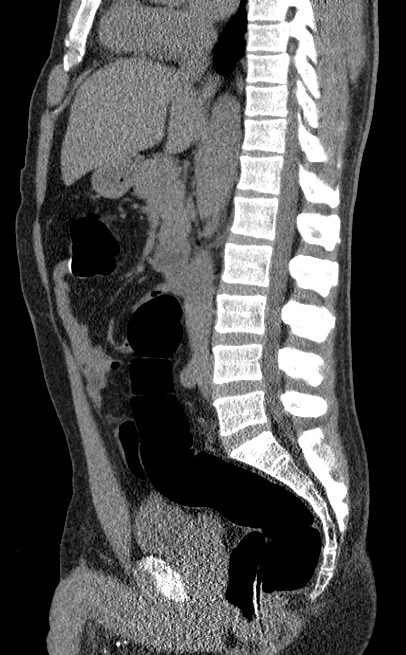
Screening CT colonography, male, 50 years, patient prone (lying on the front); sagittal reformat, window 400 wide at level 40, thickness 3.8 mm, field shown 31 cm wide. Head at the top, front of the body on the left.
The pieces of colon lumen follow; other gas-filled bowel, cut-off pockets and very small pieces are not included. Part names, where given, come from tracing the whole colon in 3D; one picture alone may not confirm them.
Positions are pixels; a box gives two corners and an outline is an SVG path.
The plane lies in the midline. 5 separate pieces of colon lumen.
1. Transverse colon: x1=68 y1=219 x2=116 y2=274; 2.7 cm wide; under 5% fluid, contrast-tagged, about 230 HU, up to 5 mm deep, fluid at x1=68 y1=261 x2=73 y2=272.
2. Sigmoid colon: x1=128 y1=297 x2=180 y2=351; 3.3 cm wide; gas only.
3. Sigmoid colon: x1=132 y1=360 x2=169 y2=393; 2.4 cm wide; gas only.
4. Stretch from the rectum to the sigmoid colon: outline M154 396H171L179 406L187 425L183 431L190 437L185 450L191 452L192 460L205 454L253 474L293 496L309 513L311 522L304 526L316 531L319 543L310 577L303 584L268 591L264 587L269 548L275 540L273 520L266 530L262 525L240 524L213 506L178 502L155 485L144 464L145 441L133 406L135 398Z; 3.8 cm wide; no fluid.
5. Rectum: outline M264 532L253 578L248 588L250 592L251 590V595L247 600L245 598L243 601L245 610L243 603L237 602L228 595V588L232 580L231 560L234 555L233 551L239 548L249 534L258 533L262 535Z; 1.9 cm wide; gas, with bright residue at its wall.